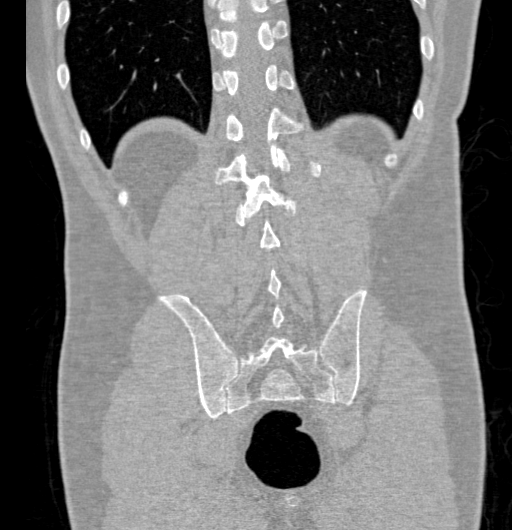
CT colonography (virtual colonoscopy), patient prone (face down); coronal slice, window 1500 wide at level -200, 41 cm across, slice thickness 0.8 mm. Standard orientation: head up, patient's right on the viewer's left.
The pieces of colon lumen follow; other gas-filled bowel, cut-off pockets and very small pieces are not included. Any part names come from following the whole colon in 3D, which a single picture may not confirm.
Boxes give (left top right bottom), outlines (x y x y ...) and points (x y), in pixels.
The open lumen of the colon shows in one place.
Rectum, near the midline, at (246 411 319 488): 4.9 cm wide, gas only.